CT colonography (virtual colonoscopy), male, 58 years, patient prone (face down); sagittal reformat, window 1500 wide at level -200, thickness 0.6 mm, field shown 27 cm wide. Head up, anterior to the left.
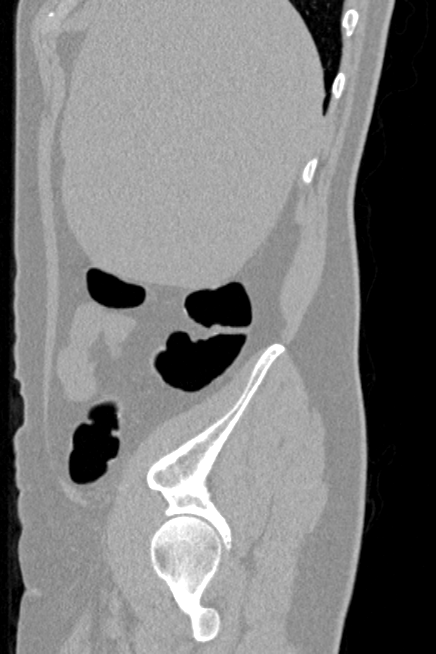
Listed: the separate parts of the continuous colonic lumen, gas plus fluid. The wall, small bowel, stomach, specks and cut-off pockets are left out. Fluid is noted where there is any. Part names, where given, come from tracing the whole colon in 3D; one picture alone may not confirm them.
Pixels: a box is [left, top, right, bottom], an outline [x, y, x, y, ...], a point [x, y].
The plane lies 11 cm left of the midline. 4 separate pieces of colon lumen.
| Part | Place | Width |
| --- | --- | --- |
| colon | [70, 404, 118, 482] | 2.4 cm |
| colon | [87, 269, 144, 307] | 1.8 cm |
| colon | [156, 331, 244, 390] | 2.9 cm |
| colon | [185, 282, 250, 327] | 2.4 cm |